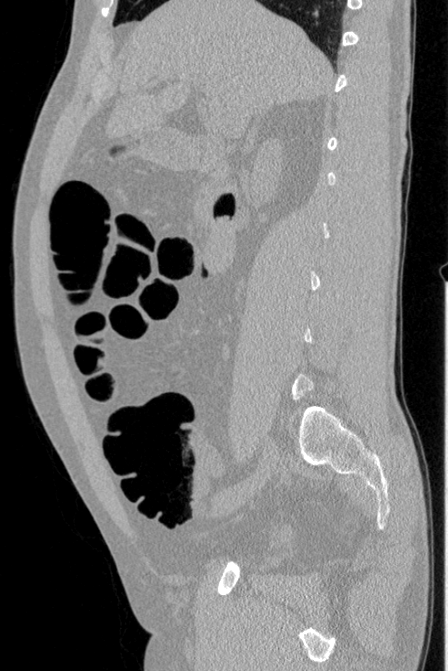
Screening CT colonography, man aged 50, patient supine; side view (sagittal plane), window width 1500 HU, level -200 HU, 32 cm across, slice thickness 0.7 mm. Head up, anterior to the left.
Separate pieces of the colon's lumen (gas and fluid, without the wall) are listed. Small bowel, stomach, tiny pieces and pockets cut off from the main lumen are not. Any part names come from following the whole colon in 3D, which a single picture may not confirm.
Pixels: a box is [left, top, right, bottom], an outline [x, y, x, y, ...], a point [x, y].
The plane lies 4 cm right of the midline. Colon lumen: 3 pieces.
Transverse colon at [50, 181, 109, 289]: 4.0 cm wide, no fluid. Transverse colon at [70, 292, 88, 302]: 0.7 cm wide, gas-filled, no fluid. Cecum at outline [166, 393, 181, 395, 190, 403, 192, 419, 178, 427, 184, 430, 188, 442, 199, 448, 211, 479, 206, 498, 196, 502, 190, 518, 171, 528, 159, 520, 161, 510, 153, 517, 139, 510, 144, 495, 135, 501, 127, 497, 121, 482, 135, 478, 137, 472, 117, 474, 103, 447, 105, 437, 122, 433, 120, 429, 109, 429, 113, 414, 121, 408, 144, 406]: 5.0 cm wide, a trace of fluid.